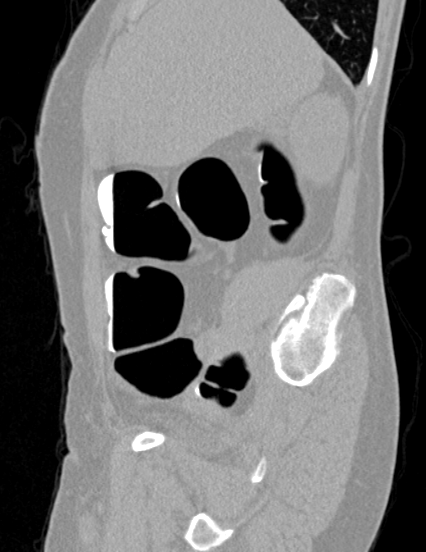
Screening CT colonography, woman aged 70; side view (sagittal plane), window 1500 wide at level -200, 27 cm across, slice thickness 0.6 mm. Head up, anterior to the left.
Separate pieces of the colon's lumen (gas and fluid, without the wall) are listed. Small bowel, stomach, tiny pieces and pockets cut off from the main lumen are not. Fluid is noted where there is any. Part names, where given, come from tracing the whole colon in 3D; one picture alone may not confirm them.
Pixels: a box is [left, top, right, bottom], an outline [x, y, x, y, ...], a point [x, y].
The fluid lies against the front wall of the bowel, so the patient is prone.
The plane lies 7 cm right of the midline. The open lumen of the colon shows in 6 places.
| Part | Place | Width | Content |
| --- | --- | --- | --- |
| loop of colon | [97, 170, 190, 259] | 3.2 cm | 15% of it is fluid, contrast-tagged, about 1050 HU, up to 12 mm deep, fluid at [97, 174, 115, 250] |
| loop of colon | [105, 266, 183, 351] | 4.1 cm | 10% of it is fluid, tagged (740 HU), up to 7 mm deep, fluid at [105, 274, 115, 350] |
| loop of colon | outline [178, 338, 191, 341, 192, 350, 201, 365, 197, 374, 174, 395, 161, 397, 141, 391, 112, 365, 117, 357, 161, 346] | 3.2 cm | gas |
| loop of colon | [176, 158, 248, 240] | 3.8 cm | gas |
| loop of colon | outline [232, 356, 238, 356, 242, 360, 248, 377, 240, 390, 231, 387, 223, 388, 224, 391, 235, 394, 235, 397, 230, 405, 222, 405, 219, 398, 214, 395, 203, 396, 200, 386, 204, 383, 212, 388, 220, 388, 218, 383, 210, 381, 205, 377, 207, 371, 212, 365, 220, 368, 224, 364, 223, 362] | 1.6 cm | gas |
| loop of colon | outline [261, 146, 271, 146, 287, 161, 302, 205, 301, 221, 286, 240, 282, 241, 273, 235, 271, 227, 285, 225, 288, 223, 287, 220, 273, 219, 265, 212, 265, 199, 261, 190, 269, 182, 262, 177, 264, 149, 260, 149] | 2.2 cm | gas, with bright residue at its wall |